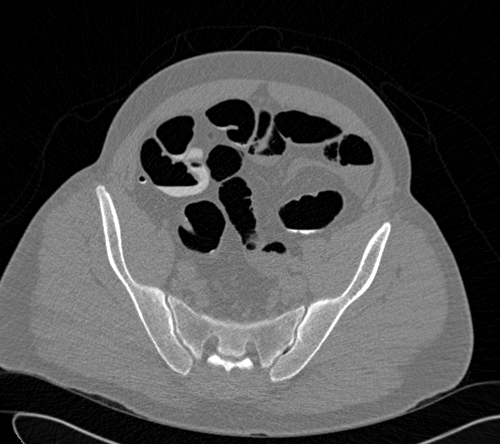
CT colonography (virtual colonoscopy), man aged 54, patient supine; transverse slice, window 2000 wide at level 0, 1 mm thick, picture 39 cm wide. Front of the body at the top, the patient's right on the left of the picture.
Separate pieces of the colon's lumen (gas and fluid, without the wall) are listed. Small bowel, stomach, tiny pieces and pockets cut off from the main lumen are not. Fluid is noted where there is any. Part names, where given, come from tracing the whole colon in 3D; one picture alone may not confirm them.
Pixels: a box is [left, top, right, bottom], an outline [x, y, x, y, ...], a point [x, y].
Height: about 8 cm below the iliac crests. 2 separate pieces of colon lumen.
1. Sigmoid colon near the rectum, on the patient's right: [179, 201, 224, 252]; 2.5 cm wide.
2. Sigmoid colon, on the patient's left: [279, 191, 341, 233]; 2.7 cm wide; fluid fills about 5%, tagged bright, near 770 HU, up to 4 mm deep, fluid at [295, 229, 316, 233].
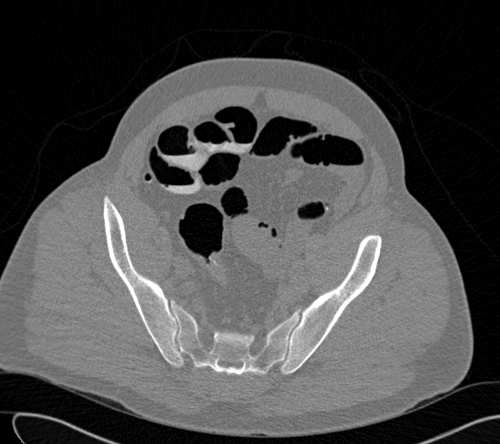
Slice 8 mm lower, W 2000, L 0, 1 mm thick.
The open lumen of the colon shows in 2 places.
1. Sigmoid colon near the rectum, on the patient's right: [179, 204, 222, 257]; 3.1 cm wide.
2. Sigmoid colon, on the patient's left: [298, 202, 323, 217]; 1.1 cm wide.
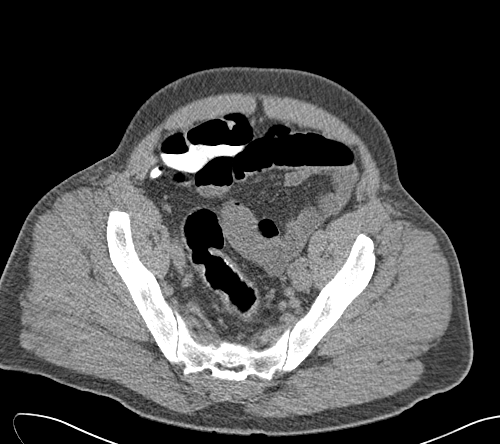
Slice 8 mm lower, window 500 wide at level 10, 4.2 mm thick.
The open lumen of the colon shows in one place.
1. Sigmoid colon near the rectum, on the patient's right: outline [200, 211, 214, 215, 222, 237, 221, 246, 211, 244, 205, 250, 211, 257, 219, 258, 228, 271, 236, 277, 234, 279, 236, 286, 238, 281, 241, 286, 244, 285, 251, 291, 253, 301, 245, 308, 231, 297, 230, 292, 234, 295, 236, 293, 232, 289, 224, 290, 212, 284, 203, 261, 194, 261, 194, 250, 189, 245, 185, 230, 190, 216]; 2.5 cm wide; gas-filled; some tagged residue lies along the wall.